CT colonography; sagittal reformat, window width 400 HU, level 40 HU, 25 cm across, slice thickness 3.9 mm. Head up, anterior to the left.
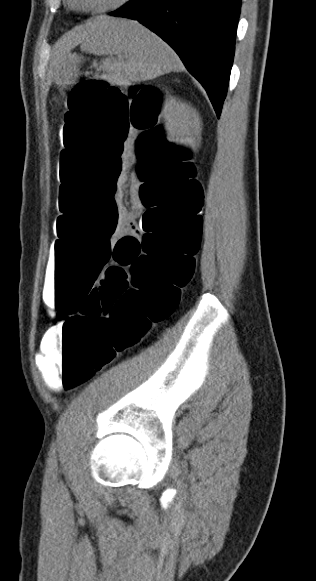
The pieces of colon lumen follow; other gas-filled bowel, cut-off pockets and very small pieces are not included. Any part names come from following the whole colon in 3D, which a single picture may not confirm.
Pixels: a box is [left, top, right, bottom], an outline [x, y, x, y, ...], a point [x, y].
Patient prone (lying on the front): fluid settles along the anterior wall.
The plane lies 7 cm left of the midline. 3 separate pieces of colon lumen.
1. Stretch from the sigmoid colon to the descending colon: outline [153, 130, 182, 156, 178, 163, 190, 164, 193, 173, 185, 179, 197, 181, 202, 192, 194, 213, 201, 218, 199, 245, 194, 253, 181, 252, 193, 258, 191, 276, 181, 286, 170, 283, 179, 297, 168, 315, 156, 321, 143, 315, 149, 325, 137, 340, 120, 349, 110, 342, 114, 355, 99, 368, 93, 365, 89, 377, 47, 388, 34, 360, 46, 331, 75, 317, 108, 320, 129, 292, 140, 290, 132, 267, 149, 255, 143, 241, 154, 233, 144, 230, 143, 216, 159, 205, 147, 206, 141, 196, 148, 181, 139, 172, 138, 141]; 4.4 cm wide; 10% of it is fluid, contrast-tagged, about 340 HU, up to 24 mm deep, fluid at [34, 323, 64, 388].
2. Left colic (splenic) flexure running into the transverse colon: outline [90, 82, 103, 84, 106, 90, 113, 87, 126, 99, 128, 125, 111, 196, 116, 221, 107, 238, 109, 256, 78, 306, 71, 313, 57, 307, 52, 316, 52, 309, 44, 302, 44, 283, 50, 249, 62, 238, 57, 225, 58, 217, 65, 213, 60, 209, 60, 170, 61, 153, 68, 149, 64, 142, 66, 114, 72, 110, 70, 94, 77, 86]; 4.7 cm wide; about 5% fluid, contrast-tagged, about 440 HU, up to 10 mm deep, fluid at [44, 245, 56, 316].
3. Descending colon running into the left colic (splenic) flexure: [131, 86, 157, 128]; 2.0 cm wide; filled with gas.